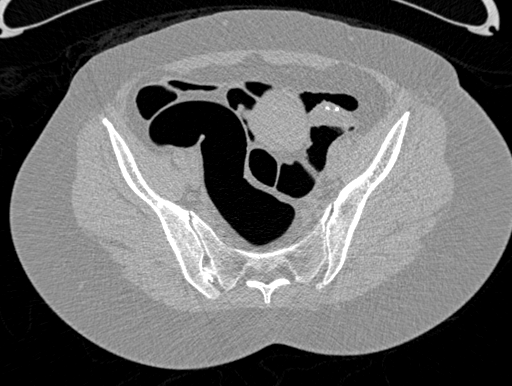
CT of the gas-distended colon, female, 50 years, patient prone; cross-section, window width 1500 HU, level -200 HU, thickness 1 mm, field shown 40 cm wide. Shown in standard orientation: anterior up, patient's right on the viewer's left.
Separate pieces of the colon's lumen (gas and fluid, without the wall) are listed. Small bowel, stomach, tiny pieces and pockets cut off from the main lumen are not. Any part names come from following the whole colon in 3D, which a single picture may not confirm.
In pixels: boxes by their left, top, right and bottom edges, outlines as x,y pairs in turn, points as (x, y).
The slice lies about 7 cm below the top of the iliac crests. Colon lumen: one piece.
1. Sigmoid colon near the rectum, on the patient's right: outline (190,101,218,104,238,119,246,143,242,177,255,189,293,209,293,217,280,235,266,243,253,243,221,214,205,183,203,133,188,146,152,139,153,120,169,107); 3.9 cm wide; filled with gas.